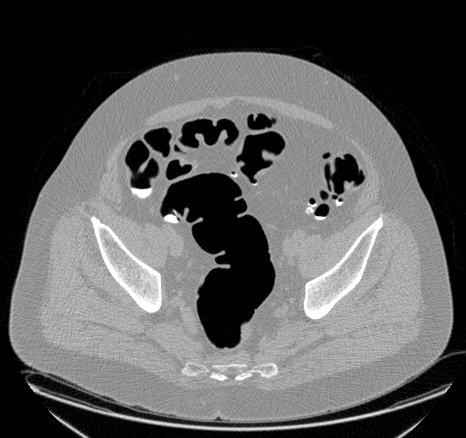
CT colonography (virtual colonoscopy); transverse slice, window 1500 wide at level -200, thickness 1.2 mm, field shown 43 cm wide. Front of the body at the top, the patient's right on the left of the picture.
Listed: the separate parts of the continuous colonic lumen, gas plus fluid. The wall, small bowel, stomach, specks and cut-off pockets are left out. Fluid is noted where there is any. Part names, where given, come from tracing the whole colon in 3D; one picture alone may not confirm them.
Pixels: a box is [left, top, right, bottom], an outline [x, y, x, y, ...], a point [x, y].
Patient supine: fluid settles along the posterior wall.
The slice lies about 11 cm below the top of the iliac crests. Colon lumen: 7 pieces.
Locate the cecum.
On the patient's right, outline [137, 141, 140, 141, 144, 145, 148, 151, 148, 155, 146, 159, 139, 165, 134, 174, 126, 162, 126, 157, 132, 145], 1.8 cm wide; on the patient's right, outline [151, 159, 156, 163, 157, 171, 155, 175, 148, 177, 148, 185, 151, 188, 150, 193, 144, 197, 141, 197, 131, 190, 133, 187, 132, 179, 135, 179, 138, 174, 142, 174, 144, 172], 1.5 cm wide, fluid fills about 30%, tagged (1000 HU), up to 10 mm deep, fluid at [131, 187, 151, 197].
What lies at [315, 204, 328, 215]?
Sigmoid colon, 1.0 cm wide, gas, with bright residue at its wall.
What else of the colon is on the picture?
Stretch from the rectum to the sigmoid colon, near the midline, outline [211, 173, 225, 175, 238, 186, 241, 193, 233, 200, 242, 199, 246, 208, 236, 217, 248, 215, 258, 222, 274, 272, 270, 291, 249, 319, 240, 324, 238, 342, 231, 347, 212, 342, 197, 307, 199, 289, 210, 271, 231, 267, 215, 259, 226, 251, 211, 253, 199, 245, 192, 227, 204, 219, 199, 216, 188, 221, 187, 206, 182, 214, 173, 207, 163, 215, 161, 212, 171, 185], 5.2 cm wide, gas, with bright residue at its wall.
Sigmoid colon, near the midline, outline [268, 132, 274, 132, 279, 135, 284, 143, 278, 153, 265, 148, 261, 150, 261, 158, 270, 163, 268, 166, 260, 168, 252, 175, 252, 178, 255, 180, 252, 182, 241, 169, 246, 164, 245, 162, 241, 159, 237, 160, 237, 157, 243, 151, 247, 136], 1.8 cm wide.
Sigmoid colon, on the patient's left, [325, 165, 329, 181], 0.5 cm wide.
Sigmoid colon, on the patient's left, outline [347, 154, 354, 159, 357, 166, 357, 171, 359, 174, 361, 171, 363, 179, 358, 184, 353, 179, 349, 181, 345, 179, 342, 182, 342, 192, 338, 193, 335, 191, 335, 185, 331, 177, 336, 171, 336, 158, 344, 160, 344, 156], 1.9 cm wide.